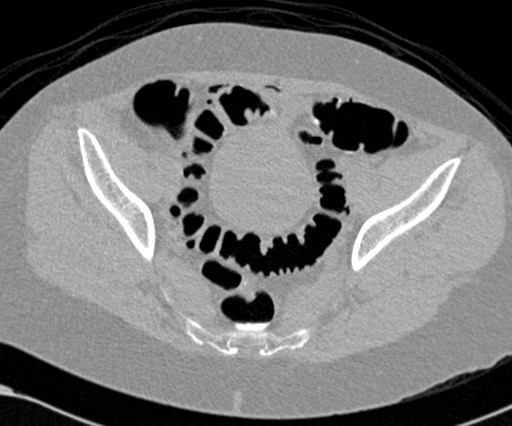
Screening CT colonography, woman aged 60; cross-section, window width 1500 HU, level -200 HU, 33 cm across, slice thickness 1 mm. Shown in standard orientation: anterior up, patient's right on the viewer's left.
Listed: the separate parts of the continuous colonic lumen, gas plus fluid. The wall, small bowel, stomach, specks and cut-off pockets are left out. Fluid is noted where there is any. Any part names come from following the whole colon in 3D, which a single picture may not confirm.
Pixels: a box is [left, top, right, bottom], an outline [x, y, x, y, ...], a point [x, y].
Position: supine, as the fluid layers on the posterior side.
The slice lies about 9 cm below the iliac crests. 14 separate pieces of colon lumen.
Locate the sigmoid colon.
On the patient's right, [178, 189, 196, 202], 0.9 cm wide; on the patient's right, [183, 214, 202, 234], 1.0 cm wide; on the patient's right, [184, 165, 203, 177], 0.6 cm wide; on the patient's right, [194, 138, 211, 151], 0.7 cm wide; on the patient's right, outline [206, 110, 213, 115, 222, 127, 221, 133, 217, 138, 212, 137, 203, 130, 201, 130, 195, 124, 198, 118], 1.1 cm wide; on the patient's right, [200, 226, 219, 252], 0.9 cm wide; near the midline, outline [207, 262, 215, 262, 230, 272, 239, 275, 240, 280, 238, 284, 236, 286, 226, 288, 223, 285, 207, 277, 202, 271, 205, 263], 1.1 cm wide; near the midline, outline [236, 86, 251, 92, 258, 97, 262, 105, 267, 106, 267, 109, 262, 113, 259, 107, 256, 107, 253, 111, 249, 106, 245, 107, 242, 113, 246, 121, 244, 124, 237, 124, 233, 122, 220, 101, 220, 98, 224, 94, 229, 95], 1.4 cm wide; near the midline, outline [317, 214, 338, 221, 340, 226, 311, 264, 306, 263, 300, 268, 295, 265, 291, 271, 288, 266, 285, 271, 279, 267, 278, 273, 270, 270, 265, 275, 262, 270, 254, 271, 247, 262, 241, 265, 232, 254, 225, 257, 220, 253, 227, 232, 231, 232, 237, 241, 247, 234, 256, 236, 262, 256, 274, 247, 275, 238, 279, 237, 286, 245, 288, 236, 293, 234, 302, 246, 305, 243, 306, 227, 316, 226, 314, 217], 1.5 cm wide; sigmoid colon near the rectum, near the midline, [222, 293, 273, 330], 1.8 cm wide, 20% of it is fluid, tagged bright, near 830 HU, up to 6 mm deep, fluid at [236, 321, 267, 330]; on the patient's left, [301, 133, 320, 143], 0.5 cm wide; on the patient's left, outline [334, 98, 336, 110, 350, 99, 352, 103, 388, 112, 393, 117, 392, 138, 395, 138, 398, 124, 402, 122, 407, 132, 405, 139, 398, 145, 390, 144, 373, 152, 365, 150, 362, 141, 356, 149, 335, 145, 334, 131, 330, 129, 326, 133, 320, 126, 321, 120, 314, 114, 317, 104, 331, 103], 2.6 cm wide, gas-filled; some tagged residue lies along the wall; on the patient's left, outline [323, 160, 327, 160, 328, 161, 329, 160, 333, 163, 333, 166, 331, 167, 328, 167, 326, 169, 329, 173, 336, 173, 338, 175, 340, 175, 340, 177, 339, 177, 338, 175, 333, 177, 327, 184, 328, 185, 330, 184, 332, 186, 338, 186, 343, 189, 344, 202, 342, 206, 344, 208, 347, 208, 348, 212, 347, 212, 345, 209, 342, 209, 340, 211, 338, 211, 332, 208, 324, 207, 322, 206, 321, 204, 321, 198, 323, 196, 323, 193, 320, 191, 320, 189, 323, 187, 325, 184, 327, 184, 328, 183, 325, 181, 321, 181, 320, 180, 318, 180, 317, 178, 317, 176, 323, 171, 321, 169, 317, 168, 317, 164], 1.4 cm wide.
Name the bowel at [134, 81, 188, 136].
Cecum, 2.5 cm wide.